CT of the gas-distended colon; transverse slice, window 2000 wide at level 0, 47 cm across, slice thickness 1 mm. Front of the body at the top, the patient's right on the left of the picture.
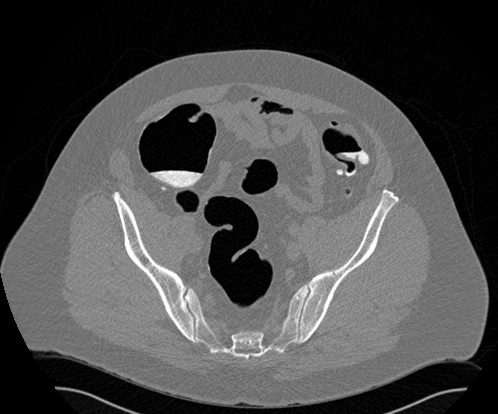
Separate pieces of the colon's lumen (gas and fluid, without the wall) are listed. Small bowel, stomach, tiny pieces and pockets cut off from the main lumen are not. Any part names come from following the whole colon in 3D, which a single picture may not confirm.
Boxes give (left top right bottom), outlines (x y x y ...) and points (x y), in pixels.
The fluid lies against the back wall of the bowel, so the patient is supine.
Height: about 9 cm below the top of the iliac crests. Colon lumen: 5 pieces.
1. Colonic loop, on the patient's right: (139 104 215 187); 6.1 cm wide; 15% of it is fluid, tagged bright, near 750 HU, up to 17 mm deep, fluid at (151 170 201 187).
2. Colonic loop, near the midline: outline (222 196 243 202 257 220 254 238 238 249 230 262 251 249 271 268 264 293 247 305 234 302 211 273 209 256 213 236 218 231 233 229 230 223 214 225 206 219 204 212 209 200); 4.0 cm wide; gas-filled, no fluid.
3. Colonic loop, near the midline: (242 160 276 193); 2.7 cm wide; gas-filled, no fluid.
4. Colonic loop, on the patient's left: outline (328 129 334 130 344 137 350 136 353 138 356 145 363 152 363 161 361 162 356 157 347 156 343 154 342 151 338 151 334 154 326 149 323 141 323 135); 1.9 cm wide; fluid fills about 20%, contrast-tagged, about 790 HU, up to 12 mm deep, fluid at (343 150 363 162).
5. Colonic loop, on the patient's left: (338 159 354 175); 0.7 cm wide; about 35% fluid, contrast-tagged, about 800 HU, up to 7 mm deep, fluid at (346 169 354 175).